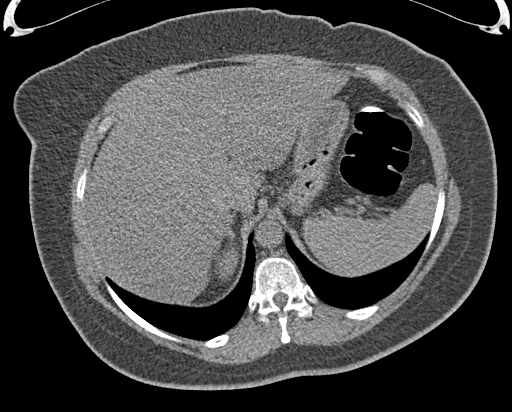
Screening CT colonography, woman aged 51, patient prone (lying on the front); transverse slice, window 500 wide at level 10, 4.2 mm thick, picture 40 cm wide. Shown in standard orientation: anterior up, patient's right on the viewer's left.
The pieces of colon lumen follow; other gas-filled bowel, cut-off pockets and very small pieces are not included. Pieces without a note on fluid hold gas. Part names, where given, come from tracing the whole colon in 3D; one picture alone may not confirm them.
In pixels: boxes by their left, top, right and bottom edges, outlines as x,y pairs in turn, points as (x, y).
Level: about 18 cm above the iliac crests. The open lumen of the colon shows in one place.
1. Left colic (splenic) flexure, on the patient's left: (l=341, t=107, r=410, b=193); 2.7 cm wide; a little fluid, tagged (790 HU), up to 5 mm deep, fluid at (l=362, t=107, r=381, b=112).
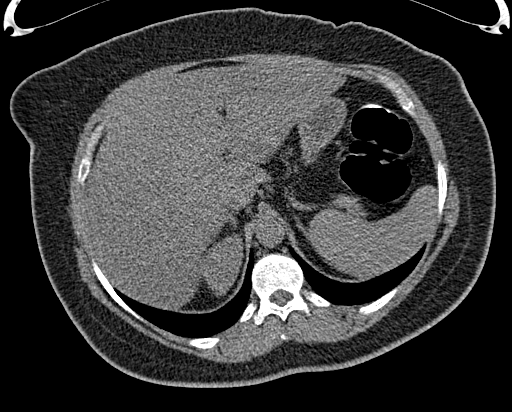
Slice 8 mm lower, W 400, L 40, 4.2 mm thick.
2 separate pieces of colon lumen.
1. Descending colon running into the left colic (splenic) flexure, on the patient's left: outline (356,143,376,147,382,154,388,155,376,159,381,166,388,167,398,161,404,165,408,180,400,194,378,201,355,190,344,179,341,168,349,157,365,158,374,154,369,151,353,151,351,147); 2.7 cm wide.
2. Left colic (splenic) flexure, on the patient's left: outline (367,105,378,105,380,110,388,115,393,115,398,123,402,121,406,123,410,133,410,142,405,150,399,152,382,145,371,136,355,135,353,132,354,118,365,111); 2.4 cm wide; fluid fills about 5%, tagged (330 HU), up to 4 mm deep, fluid at (l=365, t=105, r=379, b=109).
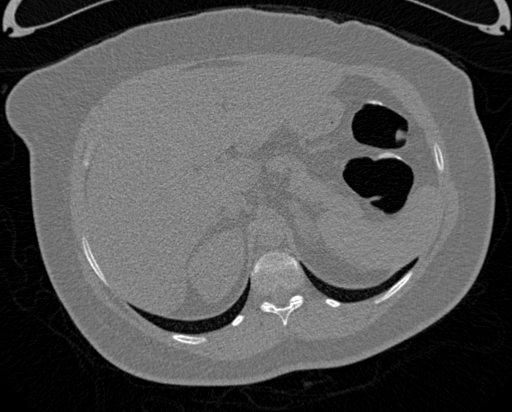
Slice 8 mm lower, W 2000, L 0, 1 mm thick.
2 separate pieces of colon lumen.
1. Descending colon near the left colic (splenic) flexure, on the patient's left: (l=343, t=158, r=412, b=212); 3.1 cm wide; gas-filled; some tagged residue lies along the wall.
2. Left colic (splenic) flexure, on the patient's left: (l=352, t=101, r=406, b=147); 3.1 cm wide; under 5% fluid, contrast-tagged, about 460 HU, up to 5 mm deep, fluid at (l=369, t=101, r=381, b=106).